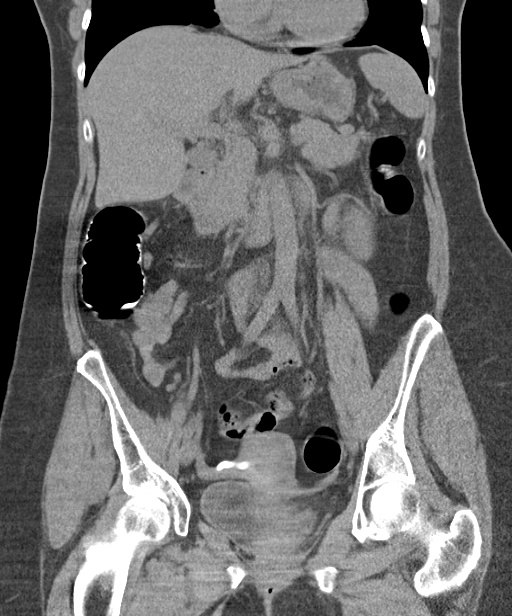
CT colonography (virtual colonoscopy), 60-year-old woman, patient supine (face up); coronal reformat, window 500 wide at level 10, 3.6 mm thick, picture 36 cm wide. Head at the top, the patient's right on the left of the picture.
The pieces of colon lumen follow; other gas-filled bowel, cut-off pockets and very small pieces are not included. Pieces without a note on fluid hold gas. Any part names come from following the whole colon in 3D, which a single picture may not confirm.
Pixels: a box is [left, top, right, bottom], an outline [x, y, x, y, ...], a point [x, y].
4 separate pieces of colon lumen.
1. Colonic loop, on the patient's right: [83, 207, 142, 320]; 4.0 cm wide; under 5% fluid, tagged (280 HU), fluid at [118, 302, 133, 312].
2. Colonic loop, on the patient's left: [305, 440, 338, 471]; 2.2 cm wide.
3. Colonic loop, on the patient's left: [374, 139, 401, 165]; 1.7 cm wide; almost all gas.
4. Colonic loop, on the patient's left: [378, 177, 411, 211]; 1.9 cm wide.